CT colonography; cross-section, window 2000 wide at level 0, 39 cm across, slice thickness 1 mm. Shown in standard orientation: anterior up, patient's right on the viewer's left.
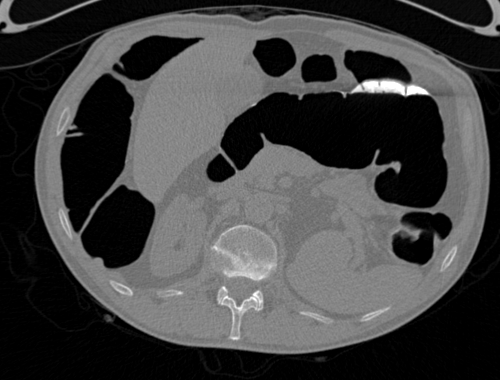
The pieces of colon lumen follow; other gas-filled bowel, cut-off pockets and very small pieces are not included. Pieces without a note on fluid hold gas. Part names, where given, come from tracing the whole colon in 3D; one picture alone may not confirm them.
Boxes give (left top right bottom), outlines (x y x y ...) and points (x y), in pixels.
Patient prone (lying on the front): fluid settles along the anterior wall.
Height: about 12 cm above the iliac crests. 6 separate pieces of colon lumen.
1. Colon, on the patient's right: outline (105 74 119 81 133 102 123 167 76 231 64 199 61 153 66 138 84 134 67 132 78 128 74 119 81 101); 4.5 cm wide.
2. Colon, on the patient's right: (81 185 154 267); 4.6 cm wide.
3. Colon, on the patient's right: outline (152 36 180 39 200 38 173 55 145 78 130 78 113 68 116 64 124 70 121 57 134 44); 2.6 cm wide.
4. Colon, near the midline: outline (219 154 229 164 234 172 233 174 223 180 217 181 211 179 208 176 207 169 209 164); 1.7 cm wide.
5. Colon, on the patient's left: outline (382 79 424 89 437 107 446 180 433 205 404 205 378 195 376 178 390 168 397 175 402 166 399 160 377 164 379 148 363 167 330 166 296 147 270 141 261 131 262 147 239 169 221 146 228 126 271 94 296 95 301 100 307 94 337 92 345 99 362 82); 5.7 cm wide; fluid fills about 5%, tagged (1060 HU), up to 15 mm deep, fluid at (354 79 427 97).
6. Colon, on the patient's left: outline (414 212 431 215 443 214 451 224 448 233 443 238 435 230 432 232 432 252 424 263 404 259 398 256 393 248 396 237 409 238 411 243 427 231 402 220 405 215); 1.8 cm wide.